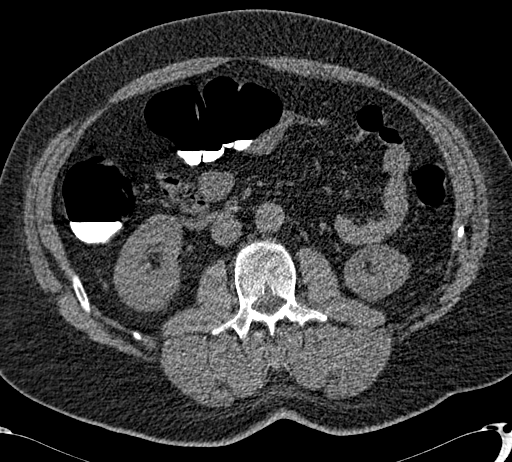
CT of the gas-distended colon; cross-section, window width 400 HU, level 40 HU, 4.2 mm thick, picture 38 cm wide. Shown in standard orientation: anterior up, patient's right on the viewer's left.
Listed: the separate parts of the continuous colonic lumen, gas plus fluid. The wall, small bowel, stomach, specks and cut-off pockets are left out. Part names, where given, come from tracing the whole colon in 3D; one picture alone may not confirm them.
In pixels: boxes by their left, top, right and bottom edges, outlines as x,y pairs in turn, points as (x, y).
Patient supine (lying on the back): fluid settles along the posterior wall.
Height: about 8 cm above the iliac crests. The open lumen of the colon shows in 3 places.
1. Ascending colon, on the patient's right: (l=64, t=164, r=127, b=242); 3.7 cm wide; fluid fills about 25%, tagged (910 HU), up to 18 mm deep, fluid at (l=71, t=219, r=120, b=242).
2. Transverse colon, on the patient's right: outline (219,78,235,84,237,95,249,84,268,91,278,101,280,113,243,148,227,146,213,160,190,164,173,139,150,126,147,106,157,95,187,88,196,95,190,101,200,127,201,103,205,112,209,107,204,91); 3.9 cm wide; 10% of it is fluid, tagged (1010 HU), fluid at outline (250,138,250,141,243,148,237,148,235,146,225,147,222,153,213,160,202,160,197,163,190,164,179,153,180,149,217,150,221,147,222,143,230,142,237,139).
3. Descending colon, on the patient's left: (l=413, t=166, r=443, b=203); 1.8 cm wide; gas-filled, no fluid.